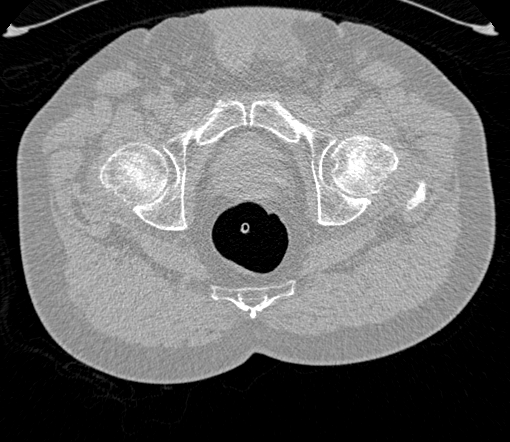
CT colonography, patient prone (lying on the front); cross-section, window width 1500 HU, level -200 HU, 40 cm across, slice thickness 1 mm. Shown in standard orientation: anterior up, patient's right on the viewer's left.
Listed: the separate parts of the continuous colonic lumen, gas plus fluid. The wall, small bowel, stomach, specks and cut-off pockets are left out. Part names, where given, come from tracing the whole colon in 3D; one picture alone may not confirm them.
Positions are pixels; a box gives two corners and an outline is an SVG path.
The slice lies about 13 cm below the iliac crests. The open lumen of the colon shows in one place.
Rectum, near the midline, at x1=212 y1=202 x2=287 y2=272: 4.5 cm wide, no fluid.